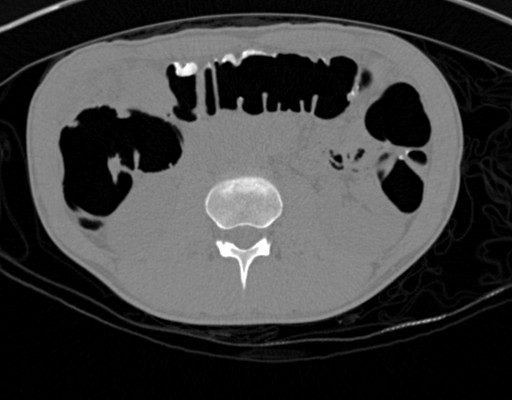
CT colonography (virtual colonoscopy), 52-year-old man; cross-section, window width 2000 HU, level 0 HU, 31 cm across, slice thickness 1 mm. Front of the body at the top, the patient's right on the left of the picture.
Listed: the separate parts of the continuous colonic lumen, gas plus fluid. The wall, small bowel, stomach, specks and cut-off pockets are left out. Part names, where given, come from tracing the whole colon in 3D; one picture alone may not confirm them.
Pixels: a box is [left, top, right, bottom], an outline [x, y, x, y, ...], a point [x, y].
Patient prone: fluid settles along the front wall.
Height: about 8 cm above the top of the iliac crests. 6 separate pieces of colon lumen.
1. Ascending colon near the hepatic flexure, on the patient's right: outline [103, 106, 113, 109, 118, 119, 129, 118, 131, 111, 137, 111, 168, 123, 180, 135, 176, 136, 181, 151, 173, 164, 170, 161, 167, 167, 154, 171, 139, 168, 140, 153, 136, 148, 132, 151, 132, 169, 121, 162, 117, 151, 108, 155, 106, 166, 112, 182, 115, 185, 122, 172, 130, 176, 131, 184, 115, 208, 105, 215, 78, 205, 72, 208, 67, 203, 60, 147, 65, 127, 75, 128, 80, 123, 77, 117, 84, 110]; 2.9 cm wide; no fluid.
2. Transverse colon near the hepatic flexure, on the patient's right: [167, 63, 195, 120]; 1.6 cm wide; 20% of it is fluid, tagged (890 HU), up to 9 mm deep, fluid at [176, 63, 194, 76].
3. Transverse colon near the hepatic flexure, near the midline: [205, 70, 214, 114]; 0.6 cm wide; gas-filled, no fluid.
4. Transverse colon, near the midline: [215, 50, 356, 118]; 3.0 cm wide; fluid fills about 5%, tagged (530 HU), fluid at [218, 50, 273, 65].
5. Transverse colon, on the patient's left: [365, 83, 430, 146]; 3.0 cm wide; gas-filled, no fluid.
6. Descending colon, on the patient's left: outline [391, 147, 406, 149, 410, 152, 420, 151, 425, 156, 424, 162, 415, 159, 412, 163, 404, 162, 422, 182, 420, 202, 412, 211, 401, 210, 382, 187, 382, 181, 399, 159, 395, 158, 384, 163, 377, 159, 377, 154]; 2.2 cm wide; fluid fills about 20%, not tagged, about 20 HU, up to 10 mm deep, fluid at [377, 147, 414, 163].